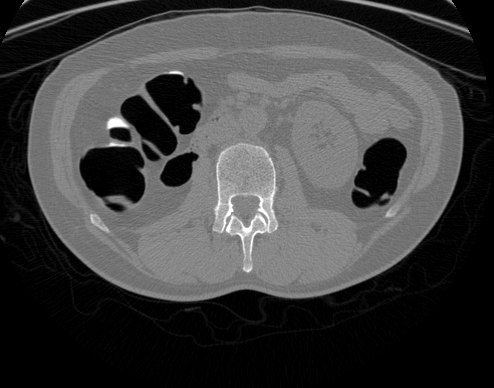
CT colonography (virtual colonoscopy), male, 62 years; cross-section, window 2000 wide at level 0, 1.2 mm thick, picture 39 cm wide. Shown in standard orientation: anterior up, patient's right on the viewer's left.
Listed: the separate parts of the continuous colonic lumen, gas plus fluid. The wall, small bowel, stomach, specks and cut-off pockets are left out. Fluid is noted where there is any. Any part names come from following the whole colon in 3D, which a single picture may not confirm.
In pixels: boxes by their left, top, right and bottom edges, outlines as x,y pairs in turn, points as (x, y).
Position: prone, as the fluid layers on the anterior side.
Height: about 6 cm above the iliac crests. Colon lumen: 6 pieces.
| Part | Side | Place | Width | Content |
| --- | --- | --- | --- | --- |
| colonic loop | on the patient's right | (l=80, t=142, r=144, b=202) | 3.7 cm | fluid fills about 5%, tagged (520 HU), up to 5 mm deep, fluid at (l=104, t=142, r=125, b=147) |
| colonic loop | on the patient's right | (l=108, t=117, r=129, b=140) | 1.4 cm | fluid fills about 50%, tagged (1030 HU), up to 10 mm deep, fluid at (l=108, t=117, r=126, b=129) |
| colonic loop | on the patient's right | outline (135,96,139,96,173,133,176,144,170,153,164,154,152,141,143,137,121,112,123,103) | 2.0 cm | gas |
| colonic loop | on the patient's right | (l=143, t=144, r=158, b=159) | 0.6 cm | gas |
| colonic loop | on the patient's right | outline (169,71,181,72,182,82,185,85,190,79,200,94,200,101,191,104,191,108,199,113,199,117,194,128,188,133,181,133,180,126,172,124,146,86,163,72) | 2.7 cm | gas |
| colonic loop | on the patient's left | outline (383,139,396,140,405,149,404,160,397,171,395,188,392,193,385,191,376,201,366,206,359,206,353,200,353,192,355,190,367,197,371,194,365,188,356,185,355,178,360,170,366,169,364,164,366,151) | 2.8 cm | gas |